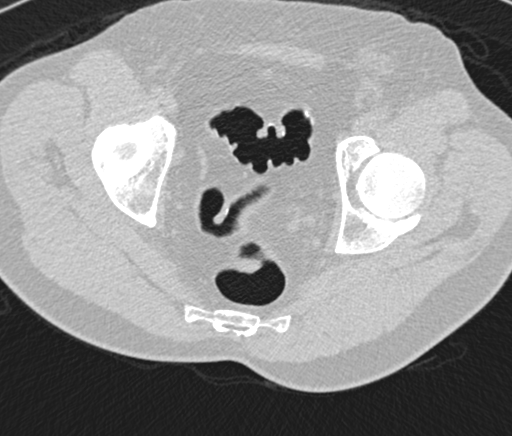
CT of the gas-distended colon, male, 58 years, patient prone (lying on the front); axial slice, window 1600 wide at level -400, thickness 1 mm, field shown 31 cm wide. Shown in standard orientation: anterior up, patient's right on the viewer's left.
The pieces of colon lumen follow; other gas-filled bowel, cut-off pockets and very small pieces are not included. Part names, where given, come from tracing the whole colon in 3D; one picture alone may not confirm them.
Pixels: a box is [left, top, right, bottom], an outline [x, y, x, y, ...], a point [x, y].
The slice lies about 11 cm below the top of the iliac crests. 3 separate pieces of colon lumen.
1. Colonic loop, on the patient's right: outline [212, 189, 219, 192, 222, 197, 219, 210, 211, 218, 214, 225, 220, 226, 227, 217, 230, 208, 236, 205, 240, 200, 243, 200, 240, 202, 240, 206, 237, 208, 238, 211, 234, 215, 235, 216, 231, 217, 234, 219, 229, 225, 231, 227, 229, 231, 220, 235, 209, 229, 205, 229, 201, 219, 201, 202, 203, 195, 206, 191]; 1.2 cm wide; gas-filled, no fluid.
2. Colonic loop, near the midline: outline [237, 107, 246, 108, 261, 119, 262, 125, 255, 131, 258, 139, 266, 138, 270, 127, 274, 129, 276, 138, 281, 139, 286, 134, 282, 121, 284, 116, 300, 111, 310, 126, 306, 138, 309, 148, 306, 158, 294, 156, 289, 164, 282, 161, 275, 165, 269, 157, 262, 172, 255, 170, 251, 161, 240, 161, 234, 154, 238, 143, 230, 143, 225, 133, 220, 135, 217, 128, 211, 125, 222, 112, 228, 113]; 2.0 cm wide; gas-filled; some tagged residue lies along the wall.
3. Colonic loop, near the midline: [216, 261, 284, 304]; 2.0 cm wide; gas-filled, no fluid.
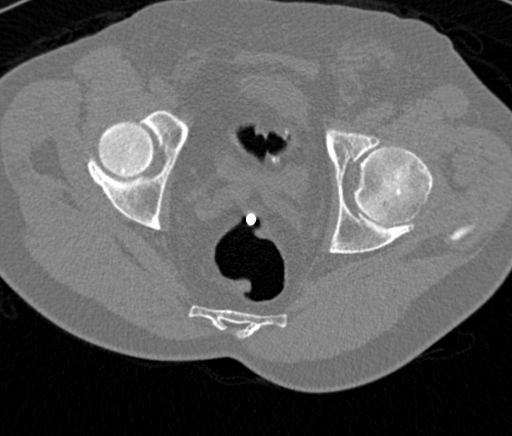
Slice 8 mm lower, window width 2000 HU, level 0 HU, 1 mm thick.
Colon lumen: 2 pieces.
1. Colonic loop, near the midline: outline [244, 217, 244, 226, 251, 228, 256, 238, 270, 241, 282, 260, 282, 288, 268, 299, 255, 300, 246, 295, 252, 290, 251, 280, 244, 276, 233, 278, 224, 275, 216, 261, 218, 244]; 2.8 cm wide; gas, with bright residue at its wall.
2. Colonic loop, near the midline: outline [250, 127, 252, 128, 253, 133, 256, 137, 260, 135, 266, 141, 270, 133, 274, 134, 283, 141, 283, 145, 277, 150, 271, 152, 267, 148, 263, 156, 259, 156, 252, 150, 245, 147, 240, 139, 239, 133]; 1.0 cm wide; gas only.
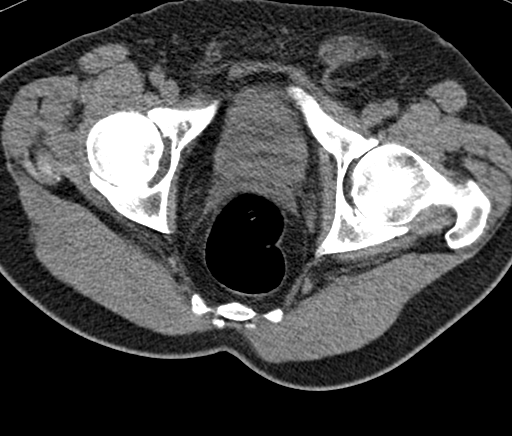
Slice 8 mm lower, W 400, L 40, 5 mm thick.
One piece of colon lumen.
1. Colonic loop, near the midline: [207, 198, 282, 292]; 3.5 cm wide; gas only.